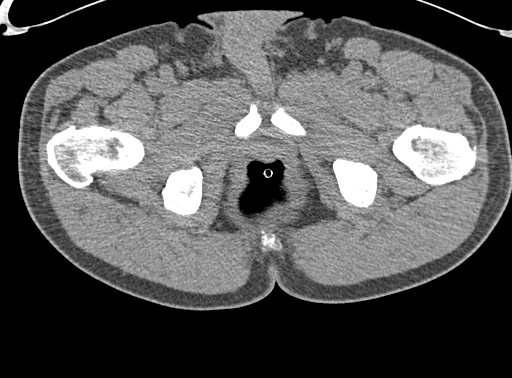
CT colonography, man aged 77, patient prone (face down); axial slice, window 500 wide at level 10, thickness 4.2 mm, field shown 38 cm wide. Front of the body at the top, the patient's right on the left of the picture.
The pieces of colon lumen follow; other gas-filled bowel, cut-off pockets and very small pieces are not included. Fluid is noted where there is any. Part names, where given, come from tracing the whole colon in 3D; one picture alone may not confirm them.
Pixels: a box is [left, top, right, bottom], an outline [x, y, x, y, ...], a point [x, y].
Height: about 18 cm below the iliac crests. Colon lumen: one piece.
Rectum, near the midline, at outline [277, 161, 281, 165, 282, 169, 280, 172, 280, 176, 275, 182, 275, 184, 268, 185, 266, 191, 261, 186, 254, 187, 256, 186, 253, 185, 253, 178, 250, 174, 250, 165, 255, 162, 265, 166, 261, 173, 265, 179, 269, 180, 274, 174, 274, 171, 269, 165, 272, 165]: 1.0 cm wide.